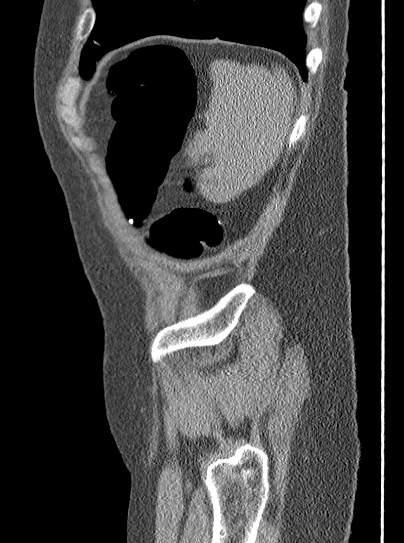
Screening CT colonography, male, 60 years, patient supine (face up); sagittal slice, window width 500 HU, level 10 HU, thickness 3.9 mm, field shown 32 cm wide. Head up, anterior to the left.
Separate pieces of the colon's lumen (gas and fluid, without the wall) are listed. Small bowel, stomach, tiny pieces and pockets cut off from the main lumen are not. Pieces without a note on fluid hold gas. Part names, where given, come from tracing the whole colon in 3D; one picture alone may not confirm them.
Positions are pixels; a box gives two corners and an outline is an SVG path.
The plane lies 11 cm left of the midline. Colon lumen: 2 pieces.
Descending colon running into the left colic (splenic) flexure at x1=108 y1=47 x2=195 y2=219: 5.0 cm wide. Descending colon at x1=151 y1=209 x2=219 y2=256: 3.1 cm wide.